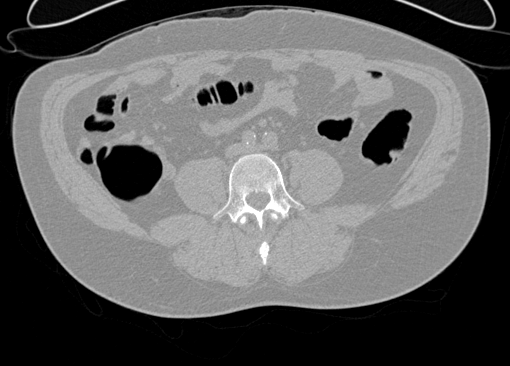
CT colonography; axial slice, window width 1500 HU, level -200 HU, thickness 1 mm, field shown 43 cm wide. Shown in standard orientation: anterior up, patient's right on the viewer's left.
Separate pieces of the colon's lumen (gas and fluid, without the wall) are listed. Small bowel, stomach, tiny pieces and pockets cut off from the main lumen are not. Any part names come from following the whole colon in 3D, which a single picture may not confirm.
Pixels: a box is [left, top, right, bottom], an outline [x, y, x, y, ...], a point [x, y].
Patient prone (face down): fluid settles along the anterior wall.
Height: about 1 cm above the iliac crests. The open lumen of the colon shows in 4 places.
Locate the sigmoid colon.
On the patient's right, [198, 90, 211, 104], 0.8 cm wide, gas only; on the patient's right, [217, 82, 236, 103], 1.4 cm wide, no fluid.
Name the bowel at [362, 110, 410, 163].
Descending colon near the sigmoid colon, 2.5 cm wide, filled with gas.
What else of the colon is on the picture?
Cecum, on the patient's right, [97, 131, 161, 199], 4.5 cm wide, fluid fills about 15%, untagged (20 HU), up to 19 mm deep, fluid at [107, 131, 150, 152].